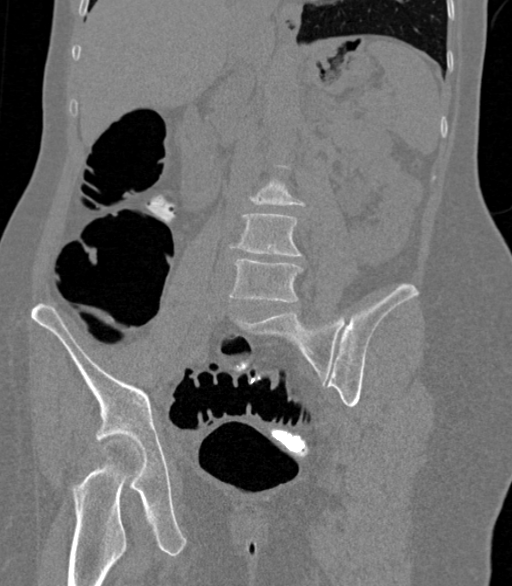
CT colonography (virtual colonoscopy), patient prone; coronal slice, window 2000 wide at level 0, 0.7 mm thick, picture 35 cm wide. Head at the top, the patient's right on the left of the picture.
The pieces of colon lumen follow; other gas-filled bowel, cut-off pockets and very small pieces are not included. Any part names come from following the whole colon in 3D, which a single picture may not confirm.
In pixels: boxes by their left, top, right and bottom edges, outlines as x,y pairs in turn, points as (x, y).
7 separate pieces of colon lumen.
1. Colonic loop, on the patient's right: (l=56, t=209, r=172, b=325); 4.8 cm wide; gas, with bright residue at its wall.
2. Colonic loop, on the patient's right: outline (81,313,87,313,88,315,97,319,103,326,109,326,111,329,119,332,120,337,113,342,103,341,102,339,99,339,90,331,90,326,82,317); 1.0 cm wide; gas-filled, no fluid.
3. Colonic loop, on the patient's right: (l=82, t=110, r=164, b=205); 4.3 cm wide; filled with gas.
4. Colonic loop, near the midline: outline (186,370,191,371,187,376,196,388,200,386,198,377,203,372,212,375,213,385,218,384,219,373,228,374,235,388,244,374,250,386,258,383,251,380,253,378,267,379,270,391,282,381,286,401,300,408,295,424,291,417,284,424,283,415,277,421,276,415,265,420,257,412,252,413,252,405,247,401,241,414,224,411,216,417,207,407,207,419,204,420,199,410,196,426,182,428,170,418,170,411,176,400,174,393); 1.9 cm wide; almost all gas.
5. Rectum, near the midline: (l=199, t=422, r=297, b=490); 4.1 cm wide; no fluid.
6. Colonic loop, near the midline: (l=222, t=337, r=250, b=353); 0.9 cm wide; no fluid.
7. Colonic loop, near the midline: outline (272,430,283,430,284,432,300,437,300,439,305,444,305,447,302,450,304,453,301,455,292,452,279,440,274,438,272,435); 1.1 cm wide; fluid-filled, almost no gas, tagged bright, near 2330 HU.